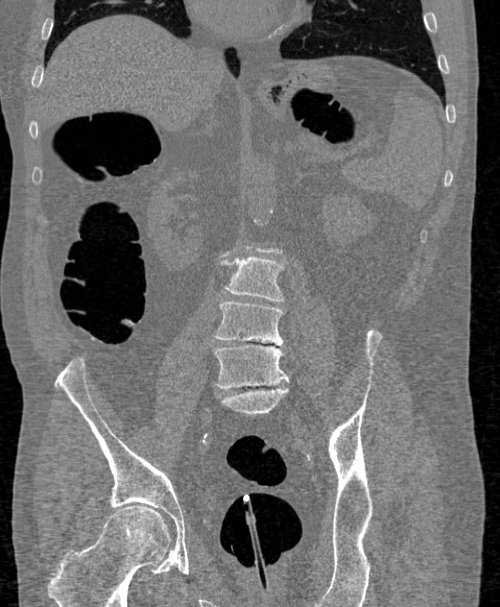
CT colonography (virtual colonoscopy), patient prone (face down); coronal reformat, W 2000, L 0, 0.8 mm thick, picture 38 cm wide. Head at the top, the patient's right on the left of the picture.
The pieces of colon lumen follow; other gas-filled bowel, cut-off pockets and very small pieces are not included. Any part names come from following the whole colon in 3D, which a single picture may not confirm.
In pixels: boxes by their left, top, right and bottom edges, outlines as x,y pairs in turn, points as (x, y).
The open lumen of the colon shows in 6 places.
| Part | Side | Place | Width | Content |
| --- | --- | --- | --- | --- |
| transverse colon running into the hepatic flexure | on the patient's right | (l=54, t=113, r=160, b=179) | 4.5 cm | gas-filled, no fluid |
| ascending colon | on the patient's right | (l=60, t=202, r=145, b=343) | 4.6 cm | gas-filled; some tagged residue lies along the wall |
| rectum | near the midline | outline (241,496,242,503,247,505,247,510,244,510,244,519,253,551,253,564,249,566,242,564,234,554,225,550,221,543,221,530,226,513) | 2.3 cm | gas-filled; some tagged residue lies along the wall |
| upper rectum or lowest sigmoid colon | near the midline | (l=227, t=436, r=285, b=485) | 2.5 cm | no fluid |
| rectum | - | outline (253,493,272,495,287,503,296,514,301,527,300,537,294,546,281,551,272,563,266,564,263,557,257,519,250,498,250,494) | 3.3 cm | gas-filled; some tagged residue lies along the wall |
| descending colon near the splenic flexure | on the patient's left | outline (302,90,331,95,327,104,330,106,336,101,339,104,337,110,340,112,344,108,349,114,353,125,352,136,346,140,331,142,325,137,326,129,320,135,307,126,303,126,305,119,296,119,291,102) | 2.3 cm | filled with gas |